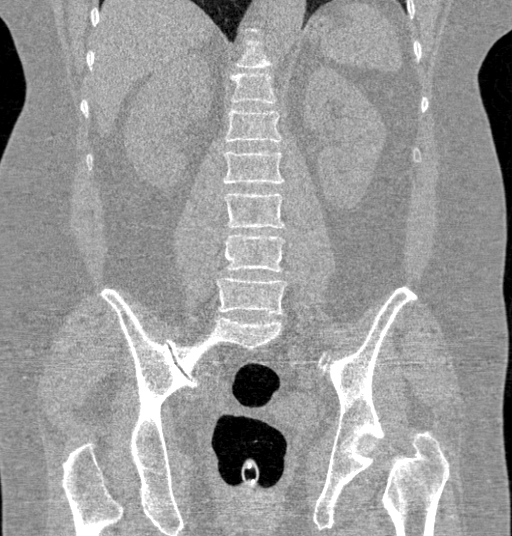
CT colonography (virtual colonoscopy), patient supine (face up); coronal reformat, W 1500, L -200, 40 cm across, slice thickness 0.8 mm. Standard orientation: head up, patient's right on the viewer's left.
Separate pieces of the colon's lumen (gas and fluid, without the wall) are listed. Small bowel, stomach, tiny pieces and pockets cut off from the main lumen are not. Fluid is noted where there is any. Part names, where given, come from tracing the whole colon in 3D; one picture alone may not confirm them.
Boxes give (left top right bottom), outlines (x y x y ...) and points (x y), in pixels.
The open lumen of the colon shows in 2 places.
Rectum, near the midline, at (212 416 285 486): 3.4 cm wide, gas-filled; some tagged residue lies along the wall. Loop of colon, near the midline, at (233 365 278 405): 2.9 cm wide.